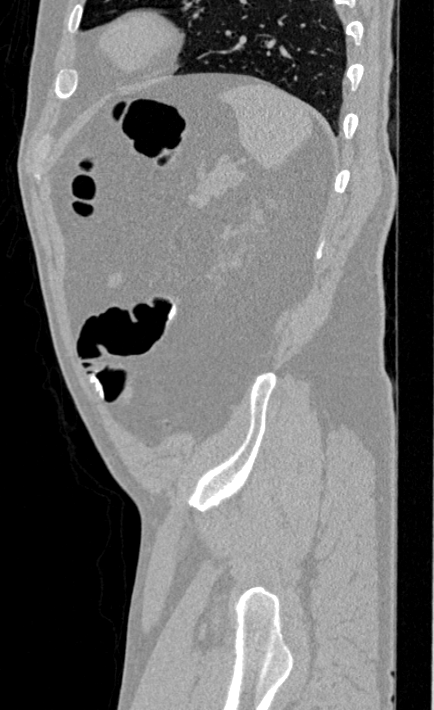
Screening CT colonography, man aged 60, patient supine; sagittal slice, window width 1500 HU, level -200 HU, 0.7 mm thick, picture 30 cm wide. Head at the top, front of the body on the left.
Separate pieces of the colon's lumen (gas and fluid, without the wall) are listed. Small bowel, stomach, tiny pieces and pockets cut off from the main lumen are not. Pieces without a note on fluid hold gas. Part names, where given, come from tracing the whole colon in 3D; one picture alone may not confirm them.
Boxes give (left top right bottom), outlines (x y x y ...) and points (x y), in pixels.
The plane lies 10 cm left of the midline. 6 separate pieces of colon lumen.
Colon at (73 175 94 198): 1.5 cm wide. Colon at (73 201 92 215): 0.8 cm wide. Colon at outline (155 300 164 300 175 306 175 311 172 318 164 322 161 334 146 351 115 354 97 343 97 356 79 355 78 340 90 317 98 317 109 308 116 307 126 311 130 321 136 323 138 319 134 308 139 304 152 308): 2.6 cm wide, a little fluid, tagged bright, near 690 HU, up to 6 mm deep, fluid at (167 306 175 319). Colon at outline (105 369 107 369 108 371 122 371 124 373 122 388 116 397 111 401 106 400 103 385 96 376 99 372): 1.5 cm wide, gas-filled; some tagged residue lies along the wall. Colon at (113 102 124 118): 0.5 cm wide. Colon at (123 99 184 156): 3.3 cm wide.